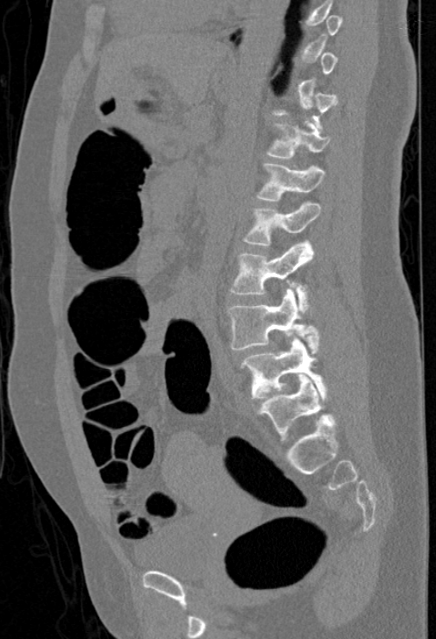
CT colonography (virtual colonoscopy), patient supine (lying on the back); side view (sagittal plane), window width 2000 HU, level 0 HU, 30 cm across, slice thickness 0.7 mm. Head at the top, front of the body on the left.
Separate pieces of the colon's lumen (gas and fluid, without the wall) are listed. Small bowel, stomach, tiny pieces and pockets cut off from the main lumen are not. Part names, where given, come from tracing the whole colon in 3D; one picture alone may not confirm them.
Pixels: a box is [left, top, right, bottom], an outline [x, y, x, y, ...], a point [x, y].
The plane lies 2 cm left of the midline. Colon lumen: 6 pieces.
1. Transverse colon near the hepatic flexure: [66, 128, 150, 269]; 5.0 cm wide; filled with gas.
2. Transverse colon: [68, 277, 147, 364]; 4.6 cm wide; filled with gas.
3. Cecum: [147, 494, 174, 516]; 1.4 cm wide; no fluid.
4. Sigmoid colon: [163, 320, 210, 412]; 3.0 cm wide; filled with gas.
5. Rectum: [225, 517, 325, 588]; 4.4 cm wide; filled with gas.
6. Upper rectum or lowest sigmoid colon: outline [233, 438, 247, 442, 271, 461, 299, 490, 305, 500, 304, 504, 275, 505, 262, 501, 244, 489, 226, 466, 226, 446]; 2.6 cm wide; gas-filled, no fluid.